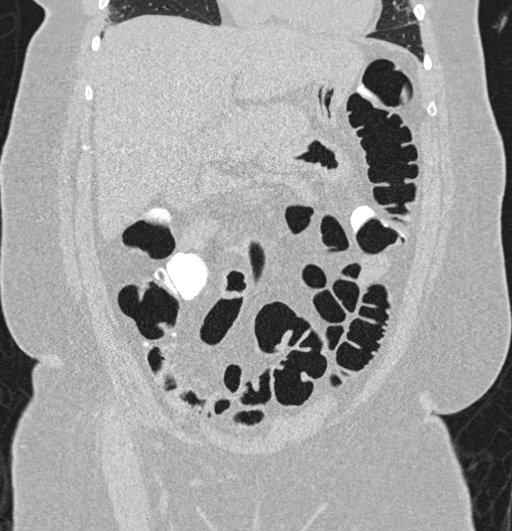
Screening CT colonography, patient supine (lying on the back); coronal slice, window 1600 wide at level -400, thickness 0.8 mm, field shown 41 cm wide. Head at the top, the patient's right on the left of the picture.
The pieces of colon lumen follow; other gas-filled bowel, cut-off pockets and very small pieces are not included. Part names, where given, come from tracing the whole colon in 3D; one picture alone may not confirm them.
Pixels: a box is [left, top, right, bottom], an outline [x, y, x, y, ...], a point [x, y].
Colon lumen: 10 pieces.
1. Colon, on the patient's right: outline [150, 282, 165, 290, 177, 303, 173, 324, 162, 320, 154, 324, 162, 332, 157, 338, 148, 338, 142, 334, 136, 321, 121, 309, 118, 300, 120, 291, 132, 285, 136, 288, 137, 300, 141, 302, 145, 292, 152, 286]; 2.5 cm wide; gas-filled, no fluid.
2. Colon, on the patient's right: [123, 221, 174, 258]; 2.3 cm wide; no fluid.
3. Colon, on the patient's right: [153, 209, 165, 216]; 0.6 cm wide; filled with fluid, contrast-tagged, about 810 HU.
4. Colon, on the patient's right: [154, 253, 206, 298]; 3.3 cm wide; fluid-filled, almost no gas, tagged (700 HU).
5. Colon, near the midline: outline [274, 302, 286, 305, 296, 317, 302, 318, 309, 326, 292, 345, 289, 342, 294, 330, 292, 328, 286, 329, 279, 342, 273, 346, 272, 351, 268, 352, 259, 346, 255, 323, 256, 317, 262, 308]; 2.6 cm wide; no fluid.
6. Colon, on the patient's left: outline [312, 331, 321, 344, 319, 353, 326, 362, 324, 371, 314, 378, 302, 370, 299, 373, 300, 381, 312, 384, 310, 394, 301, 404, 283, 404, 278, 401, 275, 393, 274, 371, 281, 371, 285, 367, 281, 362, 286, 361, 292, 351, 308, 353, 312, 350, 313, 348, 309, 345, 300, 346]; 2.2 cm wide; no fluid.
7. Colon, on the patient's left: outline [376, 284, 384, 288, 388, 304, 384, 309, 387, 315, 383, 321, 385, 324, 382, 323, 380, 326, 384, 330, 381, 332, 382, 336, 375, 340, 378, 347, 370, 351, 371, 358, 361, 368, 355, 370, 344, 367, 336, 359, 340, 345, 346, 342, 356, 349, 362, 348, 347, 337, 353, 320, 357, 318, 363, 323, 373, 325, 379, 323, 373, 317, 359, 313, 362, 306, 374, 309, 378, 307, 373, 302, 363, 301, 364, 295, 369, 291, 368, 288]; 1.9 cm wide; gas-filled, no fluid.
8. Colon, on the patient's left: outline [354, 93, 373, 108, 388, 112, 387, 118, 397, 115, 401, 121, 398, 126, 409, 130, 410, 140, 399, 145, 413, 145, 416, 157, 406, 163, 416, 165, 417, 172, 414, 177, 404, 177, 402, 181, 414, 187, 413, 199, 403, 203, 405, 212, 390, 212, 387, 208, 399, 205, 379, 203, 374, 196, 375, 187, 391, 185, 369, 178, 367, 151, 361, 143, 363, 137, 357, 133, 365, 125, 353, 126, 349, 117, 352, 111, 347, 109, 349, 97]; 3.1 cm wide; gas-filled; some tagged residue lies along the wall.
9. Colon, on the patient's left: outline [362, 205, 368, 205, 368, 209, 373, 211, 369, 215, 369, 221, 378, 221, 384, 228, 394, 231, 397, 235, 394, 242, 375, 253, 370, 253, 362, 249, 357, 240, 358, 232, 352, 226, 351, 217, 356, 208]; 2.4 cm wide; 30% of it is fluid, tagged (980 HU), fluid at [351, 205, 373, 230].
10. Colon, on the patient's left: outline [377, 60, 386, 60, 392, 63, 392, 70, 404, 75, 410, 84, 411, 91, 406, 83, 400, 89, 398, 95, 400, 100, 397, 104, 387, 105, 378, 94, 363, 83, 363, 76, 367, 68]; 2.4 cm wide; gas-filled; some tagged residue lies along the wall.